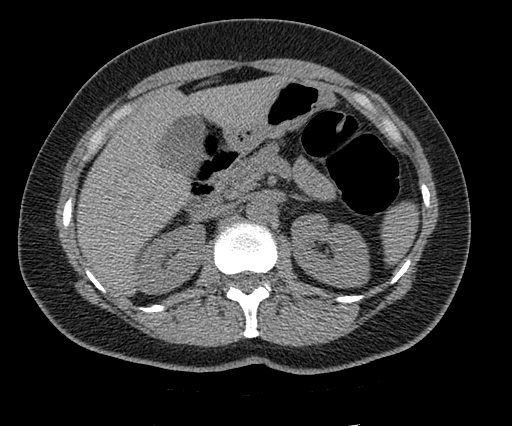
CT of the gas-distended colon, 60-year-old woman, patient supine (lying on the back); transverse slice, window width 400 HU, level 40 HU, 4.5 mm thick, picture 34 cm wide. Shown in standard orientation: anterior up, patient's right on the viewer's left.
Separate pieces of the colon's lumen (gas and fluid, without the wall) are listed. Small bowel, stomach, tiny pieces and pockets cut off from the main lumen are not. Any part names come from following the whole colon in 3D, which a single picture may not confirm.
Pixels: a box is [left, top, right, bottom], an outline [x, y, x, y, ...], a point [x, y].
Level: about 10 cm above the top of the iliac crests. Colon lumen: 2 pieces.
1. Left colic (splenic) flexure, on the patient's left: outline [324, 113, 340, 115, 333, 126, 332, 137, 323, 147, 323, 150, 315, 154, 310, 153, 307, 151, 303, 142, 304, 132, 316, 117]; 1.7 cm wide; gas only.
2. Descending colon running into the left colic (splenic) flexure, on the patient's left: [329, 136, 397, 212]; 3.9 cm wide; filled with gas.
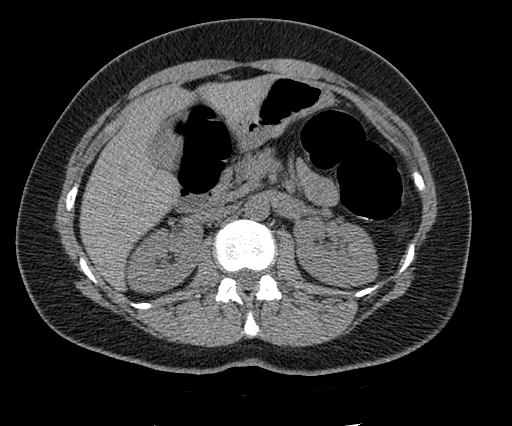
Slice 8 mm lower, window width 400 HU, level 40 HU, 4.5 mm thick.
3 separate pieces of colon lumen.
1. Hepatic flexure, on the patient's right: [181, 111, 228, 191]; 2.5 cm wide; filled with gas.
2. Left colic (splenic) flexure running into the transverse colon, on the patient's left: [302, 112, 360, 167]; 3.1 cm wide; filled with gas.
3. Descending colon running into the left colic (splenic) flexure, on the patient's left: [339, 146, 400, 217]; 4.0 cm wide; gas only.
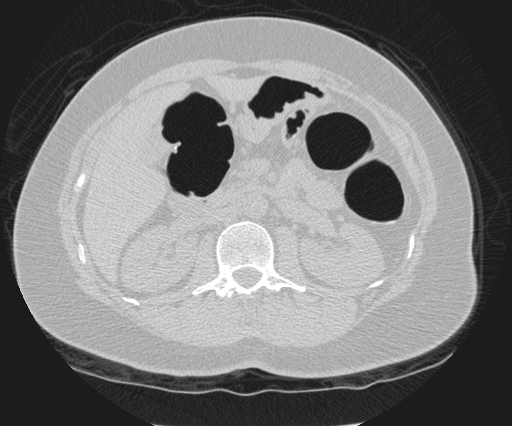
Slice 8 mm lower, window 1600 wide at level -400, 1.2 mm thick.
3 separate pieces of colon lumen.
1. Hepatic flexure, on the patient's right: [162, 93, 233, 196]; 3.5 cm wide; filled with gas.
2. Transverse colon near the left colic (splenic) flexure, on the patient's left: [306, 113, 370, 169]; 3.7 cm wide; filled with gas.
3. Descending colon running into the left colic (splenic) flexure, on the patient's left: [345, 161, 403, 220]; 3.6 cm wide; filled with gas.